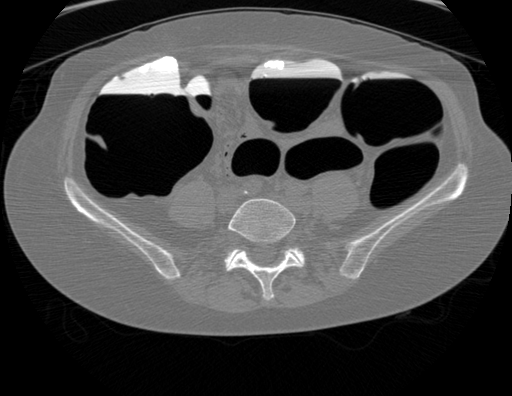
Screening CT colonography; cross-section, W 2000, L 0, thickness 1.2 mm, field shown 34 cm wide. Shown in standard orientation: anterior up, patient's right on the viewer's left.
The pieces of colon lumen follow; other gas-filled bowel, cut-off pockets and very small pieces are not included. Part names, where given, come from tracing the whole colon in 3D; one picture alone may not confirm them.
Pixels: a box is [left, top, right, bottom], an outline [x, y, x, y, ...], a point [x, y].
Patient prone (lying on the front): fluid settles along the anterior wall.
Height: about 1 cm below the top of the iliac crests. Colon lumen: 6 pieces.
1. Cecum near the ascending colon, on the patient's right: [85, 59, 212, 196]; 6.2 cm wide; about 20% fluid, tagged (900 HU), up to 26 mm deep, fluid at [99, 59, 209, 97].
2. Sigmoid colon, near the midline: [232, 139, 279, 175]; 2.4 cm wide; gas only.
3. Transverse colon, near the midline: [250, 58, 341, 131]; 4.4 cm wide; fluid fills about 30%, tagged bright, near 660 HU, up to 16 mm deep, fluid at [251, 58, 341, 81].
4. Sigmoid colon, on the patient's left: [285, 137, 362, 178]; 2.3 cm wide; filled with gas.
5. Transverse colon, on the patient's left: [342, 72, 442, 145]; 4.6 cm wide; 10% of it is fluid, contrast-tagged, about 500 HU, up to 9 mm deep, fluid at [352, 72, 410, 85].
6. Junction of the sigmoid and descending colon, on the patient's left: [370, 144, 438, 207]; 3.3 cm wide; gas-filled, no fluid.